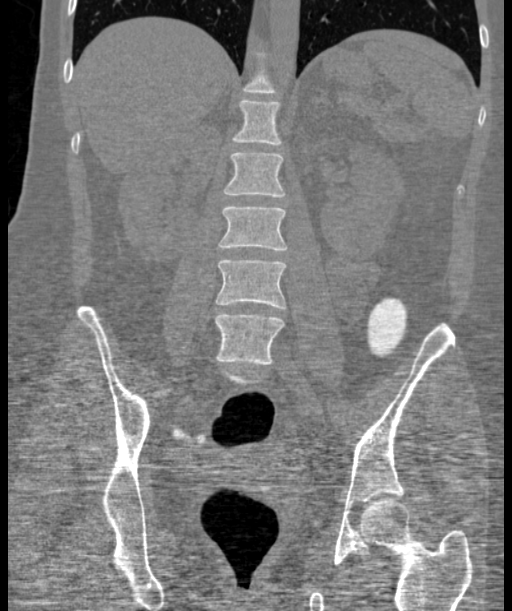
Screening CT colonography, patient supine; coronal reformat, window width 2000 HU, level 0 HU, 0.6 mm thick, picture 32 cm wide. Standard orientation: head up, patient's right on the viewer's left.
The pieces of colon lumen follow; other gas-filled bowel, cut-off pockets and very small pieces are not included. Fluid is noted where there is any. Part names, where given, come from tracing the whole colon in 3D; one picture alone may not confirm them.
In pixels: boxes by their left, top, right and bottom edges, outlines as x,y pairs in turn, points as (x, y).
3 separate pieces of colon lumen.
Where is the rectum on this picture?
Near the midline, outline (234,491,271,509,277,522,275,540,251,571,247,588,238,584,247,582,238,581,226,554,205,530,202,521,203,506,212,496), 3.7 cm wide.
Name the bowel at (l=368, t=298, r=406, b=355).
Descending colon near the sigmoid colon, 2.3 cm wide, fluid-filled, almost no gas, tagged (750 HU).
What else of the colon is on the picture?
Rectosigmoid region, near the midline, (l=213, t=393, r=273, b=444), 2.9 cm wide.